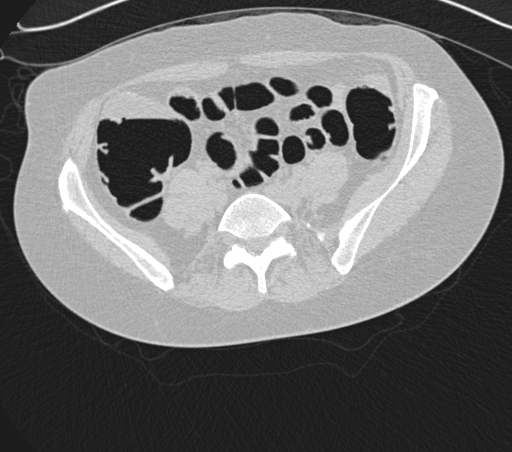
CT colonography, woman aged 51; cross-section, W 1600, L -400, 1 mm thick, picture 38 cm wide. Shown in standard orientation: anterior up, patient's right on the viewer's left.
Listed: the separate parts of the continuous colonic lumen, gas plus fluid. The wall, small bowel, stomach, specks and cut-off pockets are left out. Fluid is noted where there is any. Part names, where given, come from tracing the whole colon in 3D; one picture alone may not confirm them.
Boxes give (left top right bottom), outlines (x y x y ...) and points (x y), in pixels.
Patient prone: fluid settles along the front wall.
Level: about 3 cm below the iliac crests. The open lumen of the colon shows in 6 places.
| Part | Side | Place | Width | Content |
| --- | --- | --- | --- | --- |
| cecum | on the patient's right | (98 92 190 205) | 5.3 cm | about 20% fluid, not tagged, about 30 HU, up to 24 mm deep, fluid at (102 92 183 124) |
| cecum near the ascending colon | on the patient's right | outline (159 198 161 198 162 201 160 208 157 214 152 218 143 220 131 215 131 212 133 210) | 1.2 cm | gas |
| sigmoid colon | near the midline | (240 168 262 185) | 1.1 cm | gas |
| sigmoid colon | near the midline | outline (260 139 274 140 277 143 277 153 269 153 267 155 271 159 276 161 278 166 272 171 270 175 256 167 253 161 251 152 256 152 258 150 258 144) | 1.2 cm | gas |
| sigmoid colon | near the midline | (256 118 277 134) | 1.1 cm | gas |
| sigmoid colon near the descending colon | on the patient's left | (346 88 394 158) | 2.9 cm | gas |